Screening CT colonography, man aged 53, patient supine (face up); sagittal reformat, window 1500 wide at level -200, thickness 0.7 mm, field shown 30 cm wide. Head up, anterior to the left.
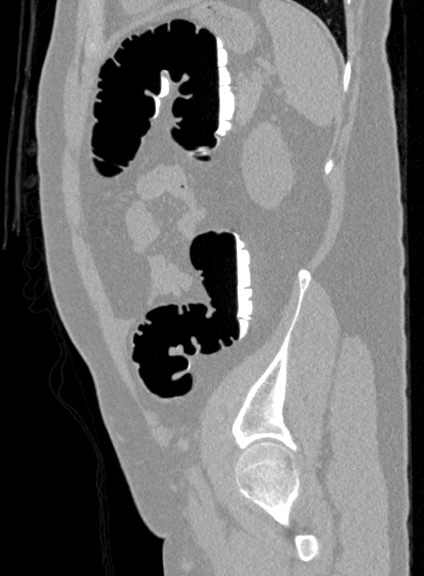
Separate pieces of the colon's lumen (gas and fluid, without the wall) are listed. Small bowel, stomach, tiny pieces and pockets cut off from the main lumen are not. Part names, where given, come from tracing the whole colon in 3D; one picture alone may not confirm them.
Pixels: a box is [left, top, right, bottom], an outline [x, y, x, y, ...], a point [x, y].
The plane lies 11 cm left of the midline. Colon lumen: 2 pieces.
1. Stretch from the descending colon to the transverse colon: outline [175, 20, 221, 40, 234, 101, 230, 128, 217, 145, 188, 150, 177, 142, 171, 131, 181, 128, 177, 123, 183, 117, 172, 109, 177, 98, 193, 96, 179, 90, 190, 76, 184, 71, 173, 81, 163, 68, 158, 74, 168, 90, 159, 98, 158, 113, 127, 165, 103, 175, 94, 159, 105, 160, 92, 145, 99, 121, 94, 106, 102, 101, 97, 97, 103, 90, 101, 68, 109, 59, 121, 66, 114, 56, 124, 40, 163, 24, 169, 32]; 4.0 cm wide; 10% of it is fluid, tagged bright, near 1130 HU, up to 15 mm deep, fluid at [213, 36, 234, 144] and [148, 76, 168, 121].
2. Stretch from the sigmoid colon to the descending colon: outline [210, 231, 235, 233, 248, 254, 247, 327, 243, 336, 229, 336, 229, 345, 218, 338, 219, 349, 209, 353, 201, 352, 194, 335, 191, 354, 181, 343, 170, 345, 169, 356, 187, 361, 171, 380, 189, 374, 191, 385, 182, 394, 162, 397, 148, 388, 133, 359, 135, 333, 143, 334, 139, 325, 150, 325, 146, 315, 158, 307, 174, 305, 182, 315, 183, 306, 189, 312, 190, 304, 200, 304, 206, 318, 216, 311, 203, 270, 195, 268, 190, 254, 193, 240]; 3.3 cm wide; 15% of it is fluid, contrast-tagged, about 1190 HU, up to 13 mm deep, fluid at [233, 233, 251, 336].